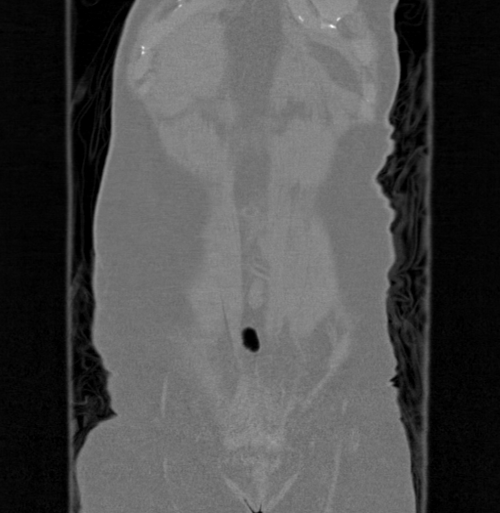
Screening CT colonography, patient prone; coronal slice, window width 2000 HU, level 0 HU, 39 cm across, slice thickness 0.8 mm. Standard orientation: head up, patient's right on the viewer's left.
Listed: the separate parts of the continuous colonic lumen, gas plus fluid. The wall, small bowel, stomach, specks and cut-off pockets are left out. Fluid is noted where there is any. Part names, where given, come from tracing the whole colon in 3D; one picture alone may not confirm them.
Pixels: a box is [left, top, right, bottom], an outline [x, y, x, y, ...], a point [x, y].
The open lumen of the colon shows in one place.
1. Transverse colon, near the midline: [244, 329, 257, 349]; 0.9 cm wide.